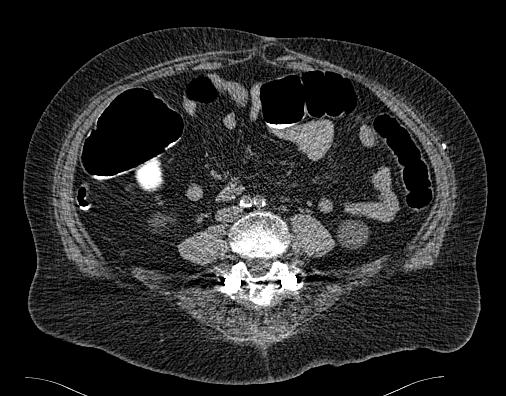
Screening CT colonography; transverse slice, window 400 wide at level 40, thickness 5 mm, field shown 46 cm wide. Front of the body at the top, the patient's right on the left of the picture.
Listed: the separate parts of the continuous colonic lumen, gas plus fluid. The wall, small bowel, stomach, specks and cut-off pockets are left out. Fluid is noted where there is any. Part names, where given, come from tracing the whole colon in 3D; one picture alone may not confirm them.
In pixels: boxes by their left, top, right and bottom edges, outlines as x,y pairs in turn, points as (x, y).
Position: supine (lying on the back), as the fluid layers on the posterior side.
Level: at the iliac crests. Colon lumen: 4 pieces.
Ascending colon near the cecum, on the patient's right, at outline (135,89,147,91,179,116,180,135,131,167,107,178,95,177,84,163,84,146,92,133,100,132,98,121,109,106): 5.9 cm wide, a little fluid, tagged bright, near 580 HU, up to 5 mm deep, fluid at (l=94, t=174, r=106, b=178). Transverse colon, near the midline, at (l=261, t=77, r=302, b=128): 3.6 cm wide, fluid fills about 5%, contrast-tagged, about 720 HU, up to 6 mm deep, fluid at (l=268, t=122, r=292, b=128). Transverse colon, on the patient's left, at (l=303, t=72, r=353, b=115): 3.0 cm wide. Descending colon near the sigmoid colon, on the patient's left, at outline (379,117,384,117,386,121,394,119,396,123,392,127,391,130,392,131,395,129,402,128,406,132,408,136,408,139,412,142,407,147,407,149,409,150,414,148,417,150,419,155,417,158,422,162,425,167,427,175,425,189,427,191,429,191,430,194,428,200,420,206,415,205,411,206,408,203,408,196,411,195,413,192,409,187,407,187,404,178,404,169,407,166,407,164,401,162,399,159,401,155,408,150,406,147,400,152,395,151,388,143,387,140,388,135,387,134,384,135,381,134,376,126,375,121): 2.1 cm wide.
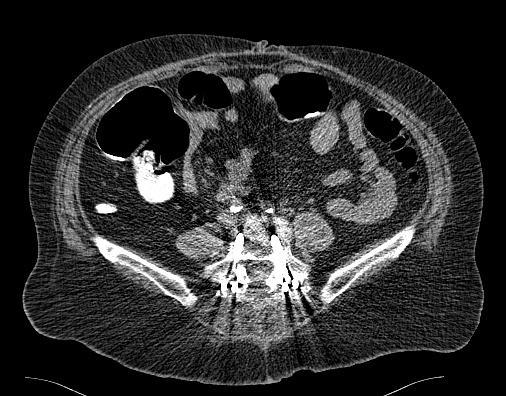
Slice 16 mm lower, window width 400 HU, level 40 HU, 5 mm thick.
The open lumen of the colon shows in 5 places.
Ascending colon near the cecum, on the patient's right, at outline (142,87,160,91,168,99,172,113,188,128,185,149,167,162,162,160,158,145,146,148,156,141,154,137,142,136,124,155,105,151,97,138,100,123,109,111,126,95): 4.4 cm wide, gas-filled; some tagged residue lies along the wall. Transverse colon, on the patient's left, at (l=275, t=73, r=327, b=117): 3.8 cm wide, about 5% fluid, contrast-tagged, about 600 HU, up to 7 mm deep, fluid at (l=304, t=110, r=321, b=117). Junction of the sigmoid and descending colon, on the patient's left, at outline (371,110,379,113,383,112,389,115,389,125,386,128,388,129,396,122,400,127,397,133,388,140,383,139,387,133,385,130,382,130,376,135,372,133,366,125,365,121,366,114): 1.8 cm wide. Junction of the sigmoid and descending colon, on the patient's left, at (l=393, t=138, r=404, b=148): 0.6 cm wide. Junction of the sigmoid and descending colon, on the patient's left, at (l=397, t=149, r=412, b=165): 0.9 cm wide.
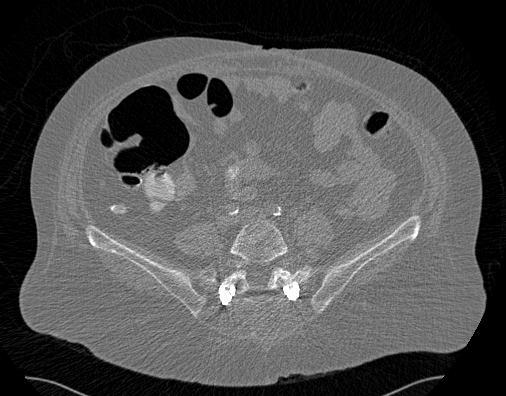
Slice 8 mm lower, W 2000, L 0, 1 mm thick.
4 separate pieces of colon lumen.
Cecum-ascending junction, on the patient's right, at (l=101, t=130, r=112, b=146): 0.9 cm wide. Cecum near the ascending colon, on the patient's right, at (l=108, t=86, r=188, b=172): 4.3 cm wide, gas, with bright residue at its wall. Cecum, on the patient's right, at (l=123, t=176, r=139, b=184): 0.7 cm wide, gas-filled; some tagged residue lies along the wall. Junction of the sigmoid and descending colon, on the patient's left, at (l=367, t=112, r=387, b=132): 1.3 cm wide.